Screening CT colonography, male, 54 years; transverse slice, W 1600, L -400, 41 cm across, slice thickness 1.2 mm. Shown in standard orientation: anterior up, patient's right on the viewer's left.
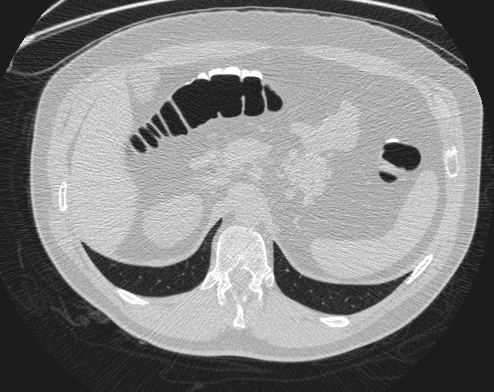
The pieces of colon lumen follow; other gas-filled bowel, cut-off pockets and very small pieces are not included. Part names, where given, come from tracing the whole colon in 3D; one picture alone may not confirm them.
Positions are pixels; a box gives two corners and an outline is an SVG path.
Patient prone (lying on the front): fluid settles along the front wall.
The slice lies about 14 cm above the top of the iliac crests. The open lumen of the colon shows in 8 places.
Hepatic flexure, on the patient's right, at x1=131 y1=136 x2=144 y2=151: 0.7 cm wide, gas only. Hepatic flexure, on the patient's right, at x1=139 y1=129 x2=156 y2=146: 0.6 cm wide, filled with gas. Hepatic flexure, on the patient's right, at x1=152 y1=115 x2=166 y2=132: 0.6 cm wide, no fluid. Hepatic flexure, on the patient's right, at outline M167 102L172 106L178 118L184 126L186 130L185 134H172L160 110Z: 1.2 cm wide, filled with gas. Transverse colon near the hepatic flexure, near the midline, at x1=172 y1=67 x2=263 y2=127: 3.5 cm wide, about 15% fluid, tagged (940 HU), fluid at x1=197 y1=67 x2=261 y2=81. Transverse colon, on the patient's left, at outline M264 87L268 88L276 96L279 97L281 105L278 109H268L267 95Z: 1.1 cm wide, gas only. Descending colon, on the patient's left, at x1=380 y1=173 x2=395 y2=181: 0.6 cm wide, filled with gas. Descending colon, on the patient's left, at x1=383 y1=139 x2=419 y2=169: 1.8 cm wide, about 5% fluid, contrast-tagged, about 590 HU, up to 5 mm deep, fluid at x1=387 y1=139 x2=399 y2=144.